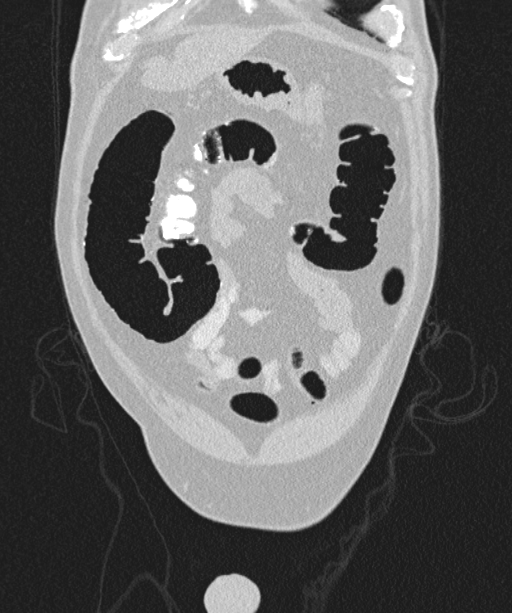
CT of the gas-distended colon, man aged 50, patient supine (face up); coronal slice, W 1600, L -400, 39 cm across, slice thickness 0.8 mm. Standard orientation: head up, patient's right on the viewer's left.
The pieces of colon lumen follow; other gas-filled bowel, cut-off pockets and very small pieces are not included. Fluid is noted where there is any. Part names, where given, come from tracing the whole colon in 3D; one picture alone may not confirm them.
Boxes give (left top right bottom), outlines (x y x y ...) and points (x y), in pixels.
Colon lumen: 9 pieces.
Transverse colon running into the hepatic flexure, on the patient's right, at outline (150 110 169 118 173 130 151 181 143 233 127 241 141 244 137 263 149 261 166 285 162 314 169 315 172 284 184 280 180 273 168 277 159 262 159 249 175 246 162 238 161 221 168 216 169 198 189 197 194 213 179 218 194 227 179 235 191 239 186 243 191 247 204 245 210 255 204 263 215 266 219 280 206 313 168 342 146 338 119 317 85 258 89 194 100 160 123 127): 4.5 cm wide, 5% of it is fluid, contrast-tagged, about 1160 HU, fluid at (161 196 195 239). Transverse colon, on the patient's right, at (179 180 192 189): 0.6 cm wide, fluid-filled, almost no gas, tagged bright, near 840 HU. Transverse colon, near the midline, at (194 121 274 163): 2.4 cm wide, fluid fills about 10%, tagged bright, near 690 HU, fluid at (194 144 209 159). Sigmoid colon, near the midline, at (231 392 276 420): 2.0 cm wide. Sigmoid colon, near the midline, at (239 358 260 377): 1.4 cm wide. Transverse colon, on the patient's left, at (294 224 309 243): 0.8 cm wide. Sigmoid colon, on the patient's left, at outline (309 371 313 371 324 386 324 395 321 398 317 398 311 394 302 382 304 375): 1.2 cm wide. Transverse colon, on the patient's left, at outline (354 125 368 127 370 135 384 135 394 159 383 168 392 169 394 181 388 191 382 190 387 197 384 204 378 205 383 209 379 216 369 218 376 224 376 241 372 244 376 251 370 262 353 269 325 268 307 259 303 248 313 227 321 228 331 242 342 243 347 239 330 226 332 218 342 216 333 212 330 196 336 186 348 185 337 174 339 165 349 167 352 163 340 158 340 146 362 135 341 138 340 133): 3.0 cm wide. Descending colon near the sigmoid colon, on the patient's left, at (382 269 403 304): 1.4 cm wide.